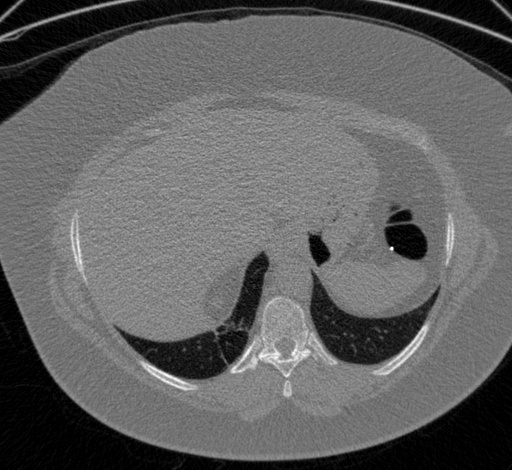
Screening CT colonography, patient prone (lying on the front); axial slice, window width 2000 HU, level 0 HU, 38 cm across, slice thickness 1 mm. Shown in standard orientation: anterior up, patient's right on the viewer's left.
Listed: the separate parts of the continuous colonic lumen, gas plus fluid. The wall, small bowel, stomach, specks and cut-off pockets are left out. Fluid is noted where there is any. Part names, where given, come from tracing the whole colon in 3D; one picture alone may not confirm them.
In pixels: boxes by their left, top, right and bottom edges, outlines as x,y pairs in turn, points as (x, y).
Level: about 20 cm above the top of the iliac crests. Colon lumen: 2 pieces.
| Part | Side | Place | Width |
| --- | --- | --- | --- |
| splenic flexure | on the patient's left | (l=386, t=225, r=426, b=258) | 2.2 cm |
| splenic flexure | on the patient's left | (l=390, t=211, r=410, b=221) | 0.7 cm |
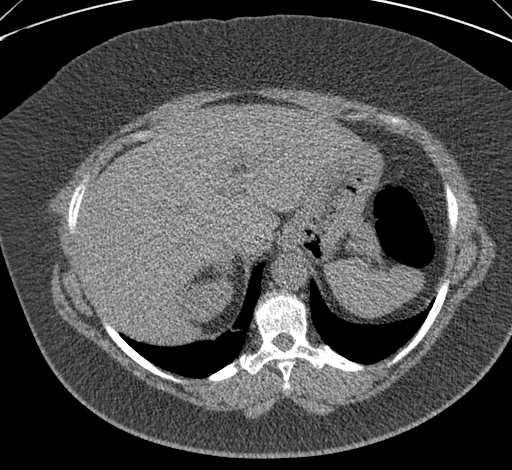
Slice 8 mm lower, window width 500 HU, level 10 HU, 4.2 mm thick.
One piece of colon lumen.
| Part | Side | Place | Width |
| --- | --- | --- | --- |
| splenic flexure | on the patient's left | (l=375, t=189, r=432, b=265) | 3.3 cm |
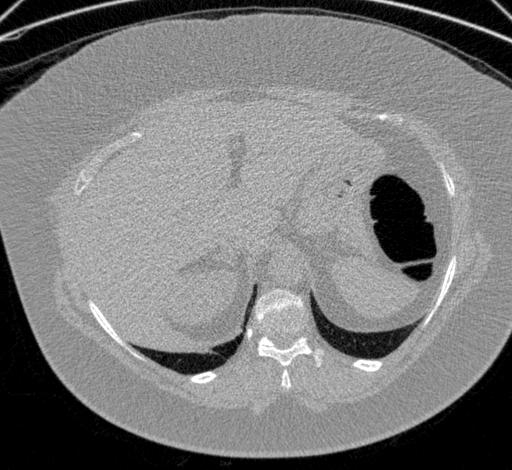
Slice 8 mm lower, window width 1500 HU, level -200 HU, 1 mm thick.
2 separate pieces of colon lumen.
| Part | Side | Place | Width |
| --- | --- | --- | --- |
| splenic flexure | on the patient's left | (l=370, t=176, r=435, b=261) | 3.6 cm |
| descending colon running into the splenic flexure | on the patient's left | (l=404, t=264, r=431, b=279) | 1.1 cm |